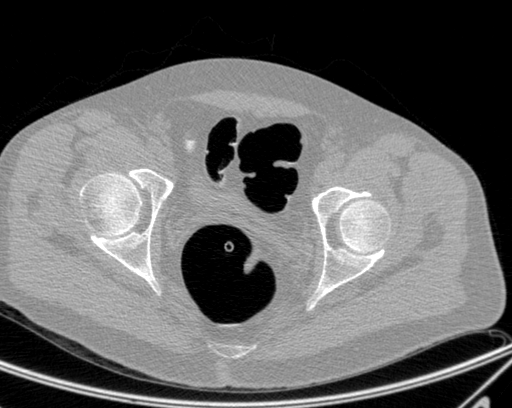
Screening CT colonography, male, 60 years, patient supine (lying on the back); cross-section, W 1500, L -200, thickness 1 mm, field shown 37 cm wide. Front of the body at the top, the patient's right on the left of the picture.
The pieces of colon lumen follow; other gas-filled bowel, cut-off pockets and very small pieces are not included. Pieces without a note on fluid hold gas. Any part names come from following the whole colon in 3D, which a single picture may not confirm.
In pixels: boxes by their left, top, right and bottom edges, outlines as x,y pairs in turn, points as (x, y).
The slice lies about 15 cm below the top of the iliac crests. 2 separate pieces of colon lumen.
Colon at (l=182, t=225, r=274, b=326): 4.4 cm wide. Colon, near the midline, at (l=238, t=124, r=300, b=211): 2.6 cm wide.
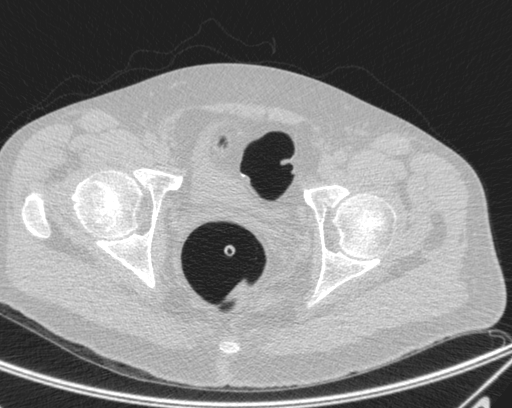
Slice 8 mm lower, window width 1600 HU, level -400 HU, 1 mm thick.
The open lumen of the colon shows in 2 places.
Rectum at (l=182, t=223, r=264, b=303): 4.7 cm wide. Colon, near the midline, at (l=241, t=132, r=293, b=199): 2.6 cm wide.
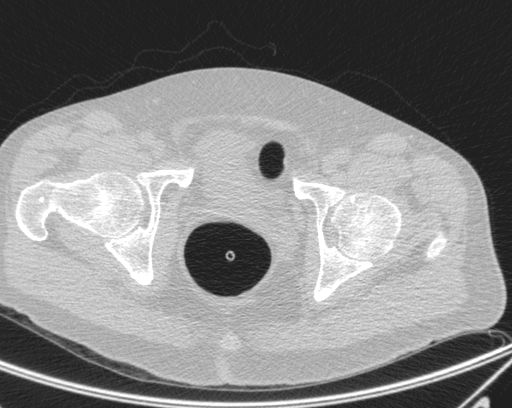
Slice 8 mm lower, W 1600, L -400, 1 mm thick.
2 separate pieces of colon lumen.
Rectum at (l=185, t=223, r=270, b=295): 5.0 cm wide. Colon, near the midline, at (l=260, t=143, r=283, b=177): 1.6 cm wide.